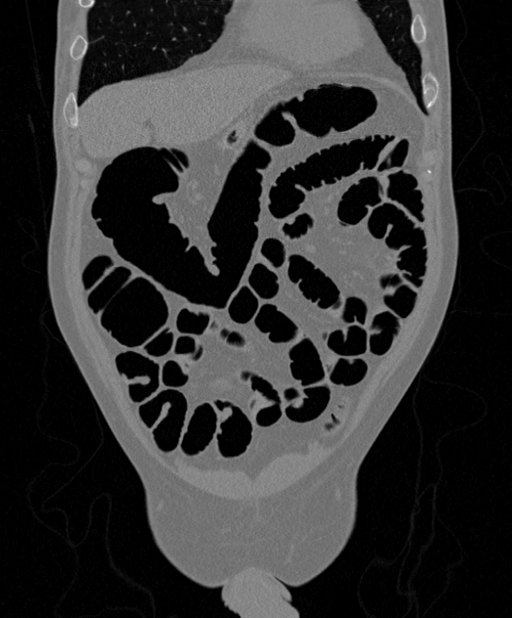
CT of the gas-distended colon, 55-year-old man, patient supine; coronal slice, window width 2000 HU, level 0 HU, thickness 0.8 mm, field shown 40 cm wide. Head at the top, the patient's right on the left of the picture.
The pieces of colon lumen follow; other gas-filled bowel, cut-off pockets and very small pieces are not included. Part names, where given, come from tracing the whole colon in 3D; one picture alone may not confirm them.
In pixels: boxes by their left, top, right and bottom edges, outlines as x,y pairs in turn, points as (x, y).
6 separate pieces of colon lumen.
| Part | Side | Place | Width | Content |
| --- | --- | --- | --- | --- |
| cecum-ascending junction | on the patient's right | outline (102,256,107,257,110,260,110,264,104,268,102,273,90,287,85,288,83,280,83,273,85,269,92,260) | 1.3 cm | gas-filled, no fluid |
| cecum near the ascending colon | on the patient's right | outline (118,267,130,272,121,289,141,277,154,286,166,306,165,321,138,345,128,346,113,337,112,330,101,321,105,307,95,312,89,305,90,294) | 4.2 cm | no fluid |
| transverse colon | on the patient's right | outline (250,142,269,156,264,168,255,168,261,176,259,211,253,221,257,236,236,287,223,307,192,302,167,289,121,256,114,239,97,224,102,219,93,217,97,185,107,166,132,149,164,148,181,168,163,159,176,175,177,187,154,194,151,201,164,204,167,222,187,238,184,251,195,247,206,269,217,276,220,269,213,262,217,258,212,253,217,244,209,233,208,223,230,171) | 4.5 cm | gas-filled, no fluid |
| cecum | on the patient's right | outline (166,329,164,333,170,333,172,340,169,349,165,353,160,355,150,354,145,348,145,346) | 1.4 cm | gas only |
| transverse colon | on the patient's right | (l=172, t=149, r=187, b=166) | 0.6 cm | gas-filled, no fluid |
| transverse colon | on the patient's left | outline (320,85,369,90,376,102,374,111,350,128,337,130,331,126,323,135,300,127,293,114,282,111,282,118,293,129,291,141,279,145,257,136,257,126,272,109,279,104,284,106,293,98,300,102,306,91,320,89) | 3.2 cm | no fluid |